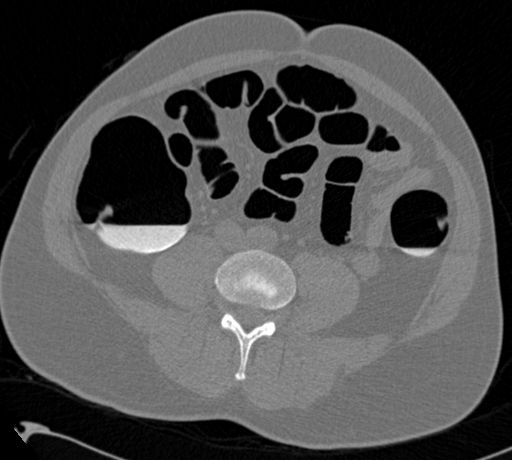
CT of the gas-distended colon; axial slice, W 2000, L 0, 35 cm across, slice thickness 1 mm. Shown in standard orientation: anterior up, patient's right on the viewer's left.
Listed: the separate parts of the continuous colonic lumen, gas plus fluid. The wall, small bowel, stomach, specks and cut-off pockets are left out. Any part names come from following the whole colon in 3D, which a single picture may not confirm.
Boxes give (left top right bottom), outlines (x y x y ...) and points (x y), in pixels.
The fluid lies against the back wall of the bowel, so the patient is supine.
Height: at the iliac crests. The open lumen of the colon shows in 3 places.
1. Cecum, on the patient's right: (77 116 189 253); 5.5 cm wide; about 20% fluid, tagged bright, near 640 HU, up to 22 mm deep, fluid at (102 222 186 253).
2. Transverse colon, on the patient's left: (277 65 355 111); 2.6 cm wide; no fluid.
3. Descending colon near the sigmoid colon, on the patient's left: (391 190 447 256); 3.1 cm wide; about 10% fluid, tagged (530 HU), up to 7 mm deep, fluid at (400 246 435 256).